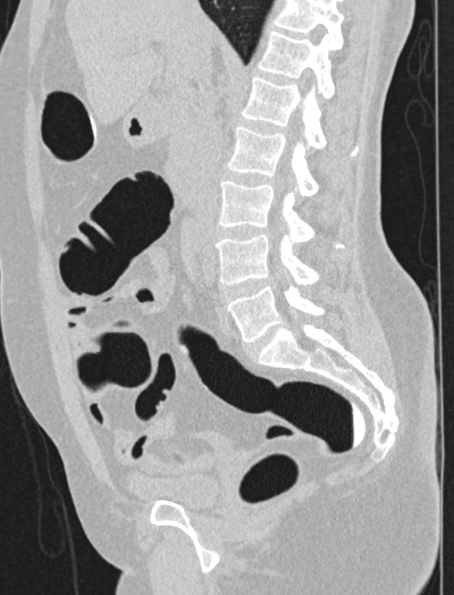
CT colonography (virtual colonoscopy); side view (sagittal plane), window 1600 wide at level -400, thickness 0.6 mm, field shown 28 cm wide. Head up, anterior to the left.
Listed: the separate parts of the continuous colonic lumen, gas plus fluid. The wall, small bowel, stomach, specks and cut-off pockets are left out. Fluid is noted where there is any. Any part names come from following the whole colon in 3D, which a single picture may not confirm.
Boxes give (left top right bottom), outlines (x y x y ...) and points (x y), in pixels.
The fluid lies against the posterior wall of the bowel, so the patient is supine.
The plane lies in the midline. 5 separate pieces of colon lumen.
| Part | Place | Width | Content |
| --- | --- | --- | --- |
| transverse colon | (42 92 96 159) | 3.1 cm | fluid fills about 5%, tagged bright, near 420 HU, up to 5 mm deep, fluid at (89 117 96 140) |
| transverse colon near the hepatic flexure | outline (143 172 153 173 156 179 159 176 169 189 169 224 131 257 105 291 97 295 72 291 60 270 61 256 70 249 68 243 78 239 95 250 80 229 82 223 113 243 93 220 92 211 119 181 137 181 136 175) | 4.0 cm | gas |
| cecum | (78 334 150 388) | 3.0 cm | gas |
| sigmoid colon near the rectum | outline (187 328 209 336 219 351 233 357 253 376 271 382 276 389 289 382 309 382 327 387 353 403 362 416 362 438 356 446 333 451 321 436 300 429 270 409 247 411 230 404 202 380 187 344 182 341 182 332) | 2.9 cm | fluid fills about 5%, tagged (900 HU), up to 10 mm deep, fluid at (349 403 364 446) |
| rectum | (240 454 296 502) | 2.2 cm | gas |